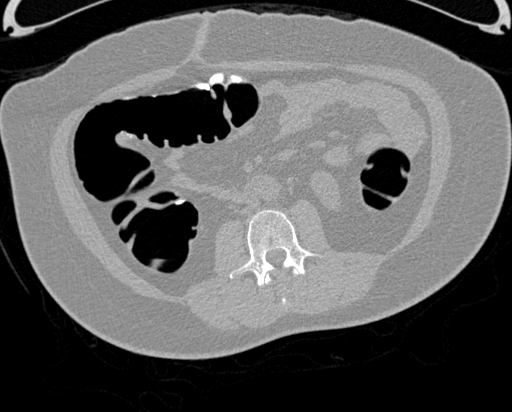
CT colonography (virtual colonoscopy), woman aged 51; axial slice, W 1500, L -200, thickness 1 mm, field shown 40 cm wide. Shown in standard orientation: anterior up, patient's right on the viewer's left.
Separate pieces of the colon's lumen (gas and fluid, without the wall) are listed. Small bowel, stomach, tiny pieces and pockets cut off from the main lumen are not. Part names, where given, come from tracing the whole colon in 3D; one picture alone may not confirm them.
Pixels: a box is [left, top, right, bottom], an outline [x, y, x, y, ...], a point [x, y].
Patient prone: fluid settles along the anterior wall.
Level: about 6 cm above the iliac crests. The open lumen of the colon shows in 7 places.
1. Transverse colon, on the patient's right: outline [218, 73, 240, 77, 252, 86, 257, 106, 251, 116, 236, 126, 224, 98, 221, 111, 229, 126, 226, 135, 220, 139, 215, 134, 213, 141, 205, 142, 198, 133, 196, 142, 179, 146, 171, 146, 167, 138, 158, 146, 146, 132, 140, 138, 121, 129, 114, 135, 114, 142, 140, 154, 149, 164, 134, 175, 122, 193, 110, 199, 101, 200, 86, 189, 79, 177, 74, 149, 76, 132, 88, 112, 115, 100, 178, 94]; 4.0 cm wide; fluid fills about 5%, contrast-tagged, about 670 HU, fluid at [194, 73, 246, 91].
2. Cecum-ascending junction, on the patient's right: outline [125, 201, 132, 201, 135, 205, 118, 223, 116, 223, 112, 217, 113, 210, 118, 204]; 1.1 cm wide; gas only.
3. Ascending colon, on the patient's right: outline [185, 202, 196, 210, 197, 220, 190, 227, 195, 234, 187, 240, 187, 253, 182, 263, 173, 271, 163, 271, 159, 268, 167, 260, 165, 258, 153, 257, 148, 264, 140, 261, 133, 252, 137, 234, 133, 232, 124, 241, 120, 231, 125, 230, 131, 220, 146, 208, 162, 210]; 3.7 cm wide; gas-filled; some tagged residue lies along the wall.
4. Transverse colon running into the hepatic flexure, on the patient's right: [133, 172, 153, 189]; 0.6 cm wide; gas only.
5. Ascending colon, on the patient's right: [150, 192, 176, 202]; 0.7 cm wide; gas only.
6. Descending colon, on the patient's left: [361, 149, 409, 196]; 2.4 cm wide; no fluid.
7. Descending colon, on the patient's left: outline [363, 190, 368, 190, 390, 202, 385, 207, 380, 209, 372, 206, 365, 201]; 1.0 cm wide; no fluid.